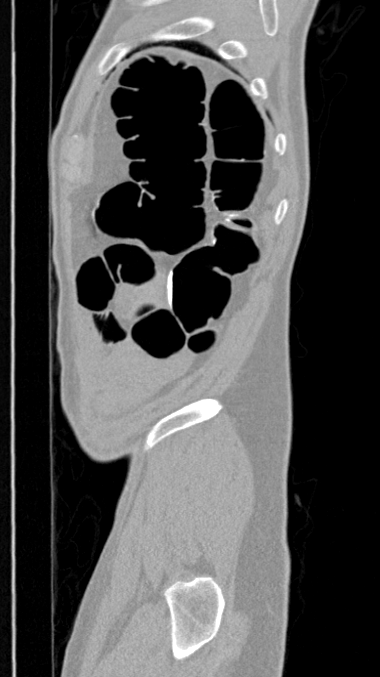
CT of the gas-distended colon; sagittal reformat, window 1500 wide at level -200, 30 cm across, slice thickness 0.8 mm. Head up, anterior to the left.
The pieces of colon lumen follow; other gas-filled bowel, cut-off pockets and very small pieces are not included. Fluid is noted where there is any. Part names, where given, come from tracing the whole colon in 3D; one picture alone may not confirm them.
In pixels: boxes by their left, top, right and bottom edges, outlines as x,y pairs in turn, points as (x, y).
Patient prone (face down): fluid settles along the front wall.
The plane lies 15 cm left of the midline. Colon lumen: 6 pieces.
Colonic loop at (l=96, t=56, r=205, b=254): 5.3 cm wide. Colonic loop at outline (218,225,249,237,258,256,244,269,233,273,218,265,211,267,228,279,229,296,217,318,210,315,205,324,188,332,169,305,168,276,189,253,215,246): 4.3 cm wide, under 5% fluid, contrast-tagged, about 1140 HU, up to 5 mm deep, fluid at (l=167, t=272, r=173, b=302). Colonic loop at (l=188, t=331, r=213, b=351): 1.3 cm wide. Colonic loop at (l=209, t=80, r=263, b=159): 3.7 cm wide. Colonic loop at (l=210, t=161, r=260, b=210): 2.9 cm wide. Colonic loop at (l=233, t=220, r=250, b=226): 0.5 cm wide.